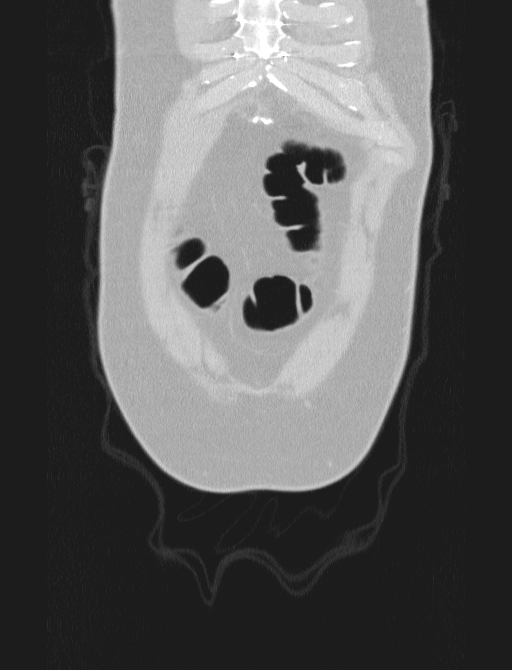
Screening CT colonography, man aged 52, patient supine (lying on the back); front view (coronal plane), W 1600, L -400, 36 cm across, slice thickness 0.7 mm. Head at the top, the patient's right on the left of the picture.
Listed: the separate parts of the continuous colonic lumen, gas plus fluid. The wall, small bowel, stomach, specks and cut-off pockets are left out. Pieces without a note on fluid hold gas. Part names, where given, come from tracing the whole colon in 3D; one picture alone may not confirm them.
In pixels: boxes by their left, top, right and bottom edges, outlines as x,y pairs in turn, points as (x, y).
Colon lumen: 5 pieces.
1. Transverse colon near the hepatic flexure, on the patient's right: (l=178, t=239, r=202, b=267); 1.4 cm wide.
2. Transverse colon, on the patient's right: (l=183, t=256, r=228, b=307); 2.6 cm wide.
3. Transverse colon, near the midline: (l=244, t=276, r=296, b=329); 2.7 cm wide.
4. Transverse colon, near the midline: outline (291,145,324,153,328,150,339,157,343,169,338,179,330,181,329,170,324,168,319,184,306,176,305,161,295,165,303,181,301,187,315,198,317,214,314,242,304,250,294,249,287,234,299,230,304,224,283,225,276,220,273,202,287,197,270,195,264,184,266,175,272,172,267,168,269,158,283,154); 2.2 cm wide.
5. Transverse colon, on the patient's left: (l=300, t=286, r=310, b=310); 0.7 cm wide.